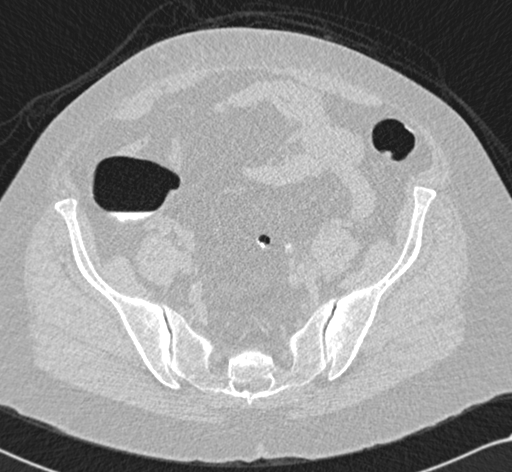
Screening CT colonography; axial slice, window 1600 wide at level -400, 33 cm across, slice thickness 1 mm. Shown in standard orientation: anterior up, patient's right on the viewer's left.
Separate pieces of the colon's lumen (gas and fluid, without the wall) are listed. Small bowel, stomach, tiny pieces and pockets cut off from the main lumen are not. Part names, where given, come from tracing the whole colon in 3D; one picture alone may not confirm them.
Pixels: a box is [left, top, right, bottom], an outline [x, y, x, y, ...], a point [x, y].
The fluid lies against the back wall of the bowel, so the patient is supine.
Height: about 6 cm below the top of the iliac crests. 2 separate pieces of colon lumen.
Cecum, on the patient's right, at [94, 157, 178, 220]: 4.0 cm wide, fluid fills about 10%, tagged (570 HU), up to 7 mm deep, fluid at [109, 210, 152, 220]. Sigmoid-descending junction, on the patient's left, at [373, 119, 413, 159]: 1.9 cm wide, no fluid.